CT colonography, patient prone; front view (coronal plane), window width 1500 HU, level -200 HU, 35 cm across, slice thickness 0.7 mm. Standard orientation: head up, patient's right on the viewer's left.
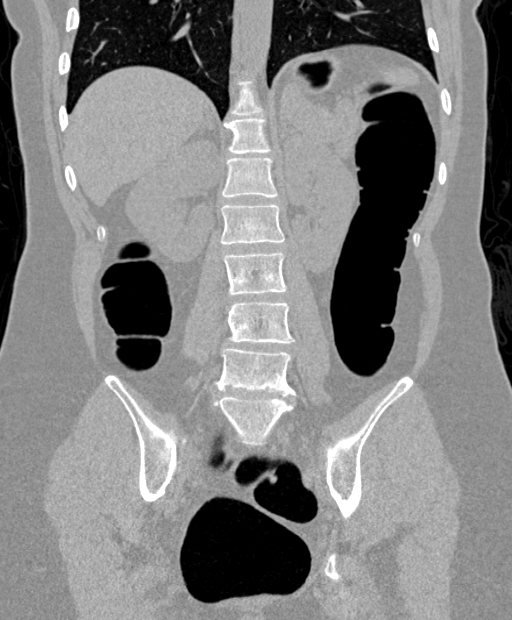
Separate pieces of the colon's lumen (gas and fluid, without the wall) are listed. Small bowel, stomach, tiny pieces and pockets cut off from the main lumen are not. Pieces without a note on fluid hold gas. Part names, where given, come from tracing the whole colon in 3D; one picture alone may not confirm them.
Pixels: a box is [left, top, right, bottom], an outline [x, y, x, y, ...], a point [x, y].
7 separate pieces of colon lumen.
1. Colonic loop, on the patient's right: [102, 261, 170, 335]; 4.0 cm wide.
2. Colonic loop, on the patient's right: [117, 338, 160, 369]; 2.1 cm wide.
3. Colonic loop, on the patient's right: [121, 243, 148, 257]; 1.0 cm wide.
4. Rectum, across the midline: [181, 498, 310, 602]; 6.4 cm wide.
5. Colonic loop, near the midline: outline [251, 458, 253, 461, 254, 458, 256, 458, 258, 461, 264, 461, 268, 463, 266, 466, 267, 468, 261, 471, 251, 481, 245, 483, 237, 481, 236, 471, 240, 464, 246, 459]; 1.4 cm wide.
6. Colonic loop, near the midline: outline [287, 462, 298, 470, 301, 484, 313, 494, 316, 501, 316, 512, 309, 520, 288, 519, 260, 505, 255, 498, 254, 491, 259, 484, 265, 479, 271, 485, 275, 484, 278, 479, 275, 474, 278, 466]; 2.6 cm wide.
7. Colonic loop, on the patient's left: outline [398, 92, 414, 95, 421, 102, 434, 138, 433, 172, 428, 189, 422, 190, 426, 194, 424, 203, 406, 229, 402, 260, 399, 267, 392, 268, 399, 275, 394, 313, 389, 322, 379, 325, 392, 330, 390, 349, 380, 367, 370, 375, 361, 375, 348, 367, 336, 346, 332, 291, 341, 251, 361, 204, 360, 191, 364, 189, 358, 178, 361, 168, 356, 163, 356, 145, 365, 130, 379, 122, 365, 120, 364, 107, 373, 99]; 5.2 cm wide.